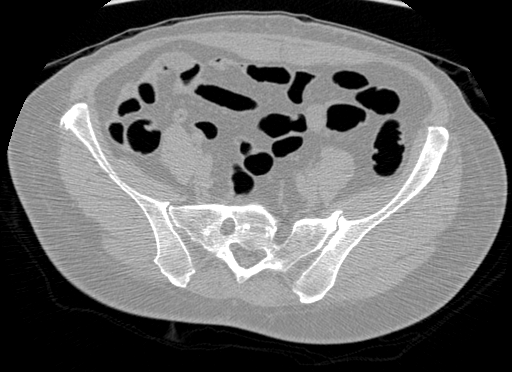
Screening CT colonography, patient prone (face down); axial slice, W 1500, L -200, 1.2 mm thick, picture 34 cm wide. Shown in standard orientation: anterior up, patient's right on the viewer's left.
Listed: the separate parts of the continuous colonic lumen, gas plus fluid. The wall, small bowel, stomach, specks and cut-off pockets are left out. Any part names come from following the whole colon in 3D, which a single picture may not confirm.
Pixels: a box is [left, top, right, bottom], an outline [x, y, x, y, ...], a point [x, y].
Level: about 5 cm below the top of the iliac crests. One piece of colon lumen.
1. Junction of the sigmoid and descending colon, on the patient's left: [373, 121, 403, 175]; 1.6 cm wide; no fluid.